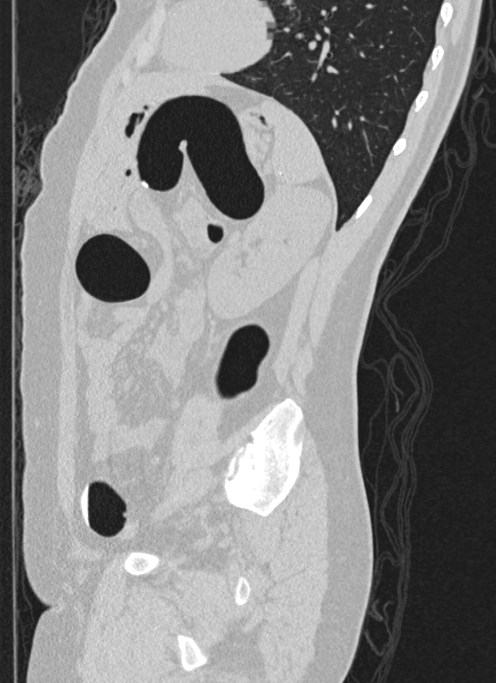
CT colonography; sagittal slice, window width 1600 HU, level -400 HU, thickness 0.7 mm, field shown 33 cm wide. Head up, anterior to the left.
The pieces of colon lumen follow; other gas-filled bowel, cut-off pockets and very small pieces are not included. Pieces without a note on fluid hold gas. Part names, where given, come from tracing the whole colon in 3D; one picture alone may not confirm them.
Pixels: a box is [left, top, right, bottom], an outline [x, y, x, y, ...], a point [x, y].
The fluid lies against the anterior wall of the bowel, so the patient is prone (face down).
The plane lies 6 cm left of the midline. Colon lumen: 4 pieces.
1. Transverse colon: [76, 235, 149, 301]; 4.1 cm wide.
2. Sigmoid colon: [82, 483, 125, 536]; 2.6 cm wide; fluid fills about 10%, tagged bright, near 750 HU, up to 5 mm deep, fluid at [82, 488, 89, 524].
3. Descending colon running into the left colic (splenic) flexure: outline [185, 96, 214, 99, 235, 117, 245, 154, 263, 187, 262, 202, 252, 215, 235, 218, 212, 202, 188, 155, 185, 138, 177, 146, 182, 162, 172, 187, 157, 190, 141, 178, 137, 156, 148, 121, 161, 105]; 3.7 cm wide.
4. Descending colon: [217, 326, 268, 396]; 2.5 cm wide.